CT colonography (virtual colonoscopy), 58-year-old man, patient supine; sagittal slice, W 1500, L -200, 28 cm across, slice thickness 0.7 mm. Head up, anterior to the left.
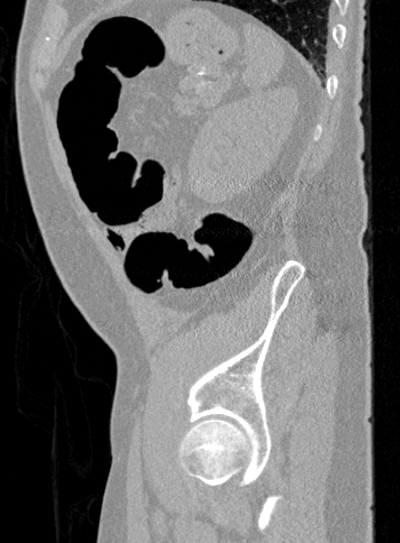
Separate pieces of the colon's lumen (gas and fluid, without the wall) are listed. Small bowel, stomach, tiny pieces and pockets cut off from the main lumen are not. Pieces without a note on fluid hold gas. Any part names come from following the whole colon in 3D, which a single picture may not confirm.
In pixels: boxes by their left, top, right and bottom edges, outlines as x,y pairs in turn, points as (x, y).
The plane lies 8 cm left of the midline. 2 separate pieces of colon lumen.
1. Left colic (splenic) flexure running into the transverse colon: outline (116,17,134,18,148,26,163,46,163,57,132,76,126,76,117,66,104,65,120,84,116,109,105,126,114,132,117,143,106,158,114,159,122,151,135,160,132,188,142,176,144,163,152,160,166,174,171,190,156,207,141,211,136,220,110,225,82,199,57,120,61,94,83,60,85,40,101,21); 3.9 cm wide; under 5% fluid, not tagged, about 50 HU, up to 7 mm deep, fluid at (l=162, t=174, r=171, b=195).
2. Descending colon near the sigmoid colon: outline (211,214,224,215,250,232,248,248,226,273,201,285,177,287,164,268,156,279,161,285,151,292,131,282,125,261,132,242,140,234,171,233,209,263,215,252,207,242,196,240,195,232); 2.9 cm wide.